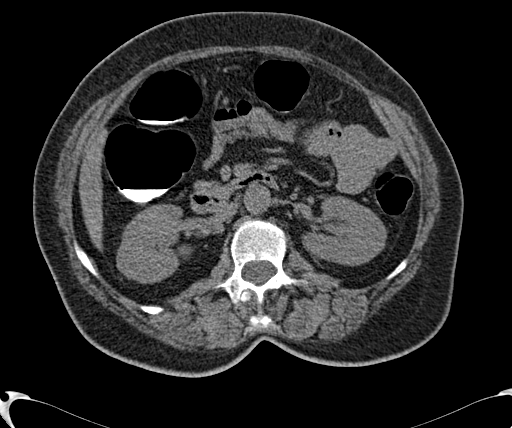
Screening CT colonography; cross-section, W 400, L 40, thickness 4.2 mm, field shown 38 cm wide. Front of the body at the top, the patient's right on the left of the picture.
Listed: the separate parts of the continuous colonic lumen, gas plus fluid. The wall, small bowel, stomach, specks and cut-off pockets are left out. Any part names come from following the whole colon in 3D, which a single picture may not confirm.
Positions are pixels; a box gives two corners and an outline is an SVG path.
The fluid lies against the back wall of the bowel, so the patient is supine (face up).
Height: about 6 cm above the top of the iliac crests. The open lumen of the colon shows in 5 places.
1. Ascending colon near the right colic (hepatic) flexure, on the patient's right: x1=106 y1=126 x2=193 y2=201; 4.6 cm wide; about 10% fluid, contrast-tagged, about 830 HU, up to 11 mm deep, fluid at x1=120 y1=187 x2=166 y2=201.
2. Transverse colon near the right colic (hepatic) flexure, on the patient's right: x1=131 y1=72 x2=188 y2=123; 3.1 cm wide; 5% of it is fluid, contrast-tagged, about 680 HU, up to 4 mm deep, fluid at x1=141 y1=119 x2=164 y2=123.
3. Transverse colon near the right colic (hepatic) flexure, on the patient's right: x1=190 y1=87 x2=199 y2=114; 0.6 cm wide; gas-filled, no fluid.
4. Transverse colon, near the midline: x1=257 y1=61 x2=307 y2=109; 3.2 cm wide; gas-filled, no fluid.
5. Descending colon, on the patient's left: x1=378 y1=178 x2=411 y2=213; 1.9 cm wide; no fluid.